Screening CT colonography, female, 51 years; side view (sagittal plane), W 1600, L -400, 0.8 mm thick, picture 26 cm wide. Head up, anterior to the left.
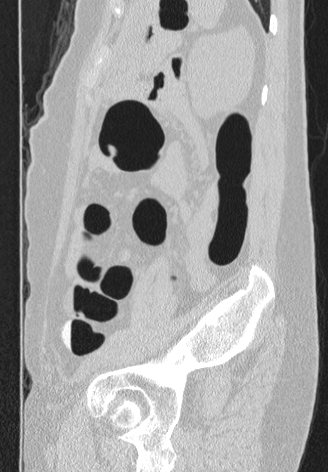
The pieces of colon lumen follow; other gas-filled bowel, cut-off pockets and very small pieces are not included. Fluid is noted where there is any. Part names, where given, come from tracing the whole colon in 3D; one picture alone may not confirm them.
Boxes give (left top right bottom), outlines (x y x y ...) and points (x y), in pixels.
Patient prone (face down): fluid settles along the anterior wall.
The plane lies 7 cm left of the midline. 3 separate pieces of colon lumen.
1. Sigmoid colon: (63 319 103 354); 2.2 cm wide; 20% of it is fluid, contrast-tagged, about 370 HU, up to 8 mm deep, fluid at (63 320 72 347).
2. Transverse colon: (99 100 163 170); 3.8 cm wide.
3. Descending colon: (209 114 250 264); 2.8 cm wide.